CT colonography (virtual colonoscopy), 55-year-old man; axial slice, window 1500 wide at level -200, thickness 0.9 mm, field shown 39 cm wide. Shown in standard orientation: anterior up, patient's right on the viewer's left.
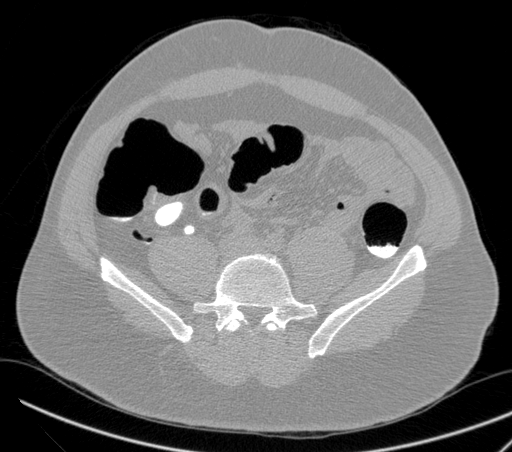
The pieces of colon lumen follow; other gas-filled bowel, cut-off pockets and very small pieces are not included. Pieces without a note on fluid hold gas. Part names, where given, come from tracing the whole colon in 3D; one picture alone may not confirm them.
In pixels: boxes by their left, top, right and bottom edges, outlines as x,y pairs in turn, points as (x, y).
Position: supine (lying on the back), as the fluid layers on the back side.
Height: about 2 cm below the iliac crests. Colon lumen: 3 pieces.
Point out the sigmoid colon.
Near the midline, outline (274,125,292,127,300,132,300,154,288,164,271,166,254,182,244,182,243,190,232,189,229,179,235,163,233,155,240,150,243,142,250,138,255,138,261,145,265,143,273,153,276,145,269,128), 2.6 cm wide.
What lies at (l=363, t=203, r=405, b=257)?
Junction of the sigmoid and descending colon, 3.1 cm wide, 20% of it is fluid, contrast-tagged, about 760 HU, up to 15 mm deep, fluid at (l=368, t=239, r=397, b=257).
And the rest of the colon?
Cecum near the ascending colon, on the patient's right, outline (137,119,162,125,174,140,199,157,202,169,189,189,166,194,150,184,137,212,104,214,97,206,99,183,110,153,124,145,126,131), 4.4 cm wide, gas, with bright residue at its wall.